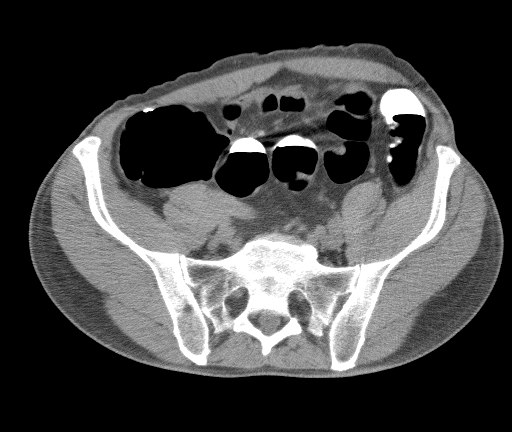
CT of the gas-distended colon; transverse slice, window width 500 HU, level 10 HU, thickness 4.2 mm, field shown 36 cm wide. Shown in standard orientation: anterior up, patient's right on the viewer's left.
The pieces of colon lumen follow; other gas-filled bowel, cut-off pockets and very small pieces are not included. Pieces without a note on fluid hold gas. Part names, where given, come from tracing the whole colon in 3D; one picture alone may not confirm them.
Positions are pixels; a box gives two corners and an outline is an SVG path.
Position: prone (lying on the front), as the fluid layers on the anterior side.
Height: about 6 cm below the iliac crests. Colon lumen: 4 pieces.
1. Cecum, on the patient's right: x1=121 y1=107 x2=227 y2=186; 5.2 cm wide.
2. Sigmoid colon, near the midline: x1=218 y1=139 x2=267 y2=196; 2.7 cm wide; 20% of it is fluid, tagged (3000 HU), up to 11 mm deep, fluid at x1=230 y1=139 x2=263 y2=154.
3. Sigmoid colon, near the midline: x1=273 y1=136 x2=315 y2=178; 2.1 cm wide; about 25% fluid, tagged (900 HU), up to 11 mm deep, fluid at x1=278 y1=136 x2=314 y2=150.
4. Sigmoid colon near the descending colon, on the patient's left: outline M401 89L409 91L416 98L424 114L422 116L423 129L415 148L412 167L404 179H400L392 169L393 150L401 147L407 141L403 134H393L404 126L393 115V91Z; 1.9 cm wide; fluid fills about 35%, contrast-tagged, about 1890 HU, up to 20 mm deep, fluid at x1=393 y1=89 x2=424 y2=117.